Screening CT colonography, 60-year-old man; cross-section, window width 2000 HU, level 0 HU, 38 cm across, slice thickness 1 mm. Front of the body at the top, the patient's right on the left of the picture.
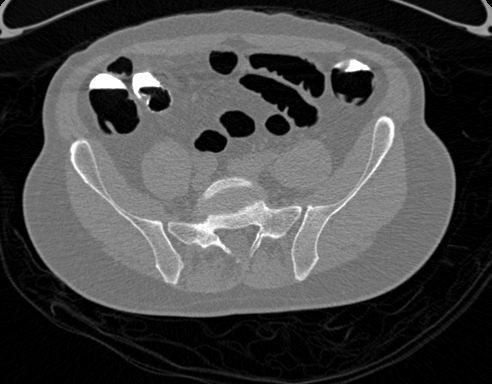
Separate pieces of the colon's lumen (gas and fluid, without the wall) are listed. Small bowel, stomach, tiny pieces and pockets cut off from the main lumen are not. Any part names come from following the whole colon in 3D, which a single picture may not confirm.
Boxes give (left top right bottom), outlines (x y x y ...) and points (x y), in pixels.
Position: prone (face down), as the fluid layers on the front side.
The slice lies about 4 cm below the iliac crests. Colon lumen: 2 pieces.
Cecum, on the patient's right, at (90 74 138 132): 2.8 cm wide, 25% of it is fluid, tagged bright, near 1820 HU, up to 13 mm deep, fluid at (90 74 127 90). Junction of the sigmoid and descending colon, on the patient's left, at (331 59 372 104): 2.8 cm wide, fluid fills about 25%, contrast-tagged, about 1270 HU, up to 12 mm deep, fluid at (335 59 369 73).